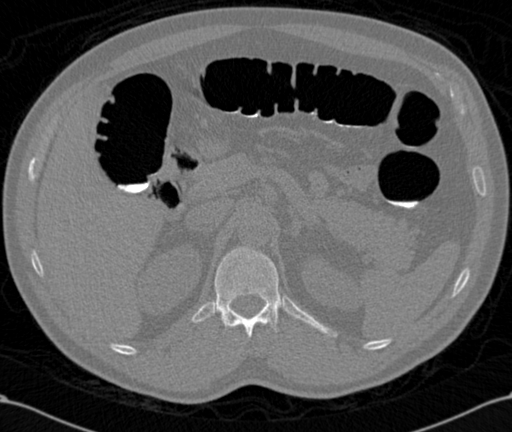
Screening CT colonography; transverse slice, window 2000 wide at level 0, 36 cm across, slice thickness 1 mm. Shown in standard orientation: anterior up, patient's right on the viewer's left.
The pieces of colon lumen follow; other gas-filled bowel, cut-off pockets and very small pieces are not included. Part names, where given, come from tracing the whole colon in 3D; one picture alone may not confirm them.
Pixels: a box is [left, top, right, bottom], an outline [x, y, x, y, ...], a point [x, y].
The fluid lies against the posterior wall of the bowel, so the patient is supine (face up).
Height: about 14 cm above the top of the iliac crests. The open lumen of the colon shows in 4 places.
1. Right colic (hepatic) flexure, on the patient's right: [95, 74, 171, 191]; 4.0 cm wide; 5% of it is fluid, contrast-tagged, about 1180 HU, up to 8 mm deep, fluid at [117, 181, 148, 191].
2. Transverse colon, on the patient's left: [201, 58, 394, 125]; 3.4 cm wide; gas, with bright residue at its wall.
3. Descending colon, on the patient's left: [379, 151, 438, 207]; 3.6 cm wide; 5% of it is fluid, tagged bright, near 860 HU, up to 6 mm deep, fluid at [388, 199, 418, 207].
4. Transverse colon, on the patient's left: [396, 92, 438, 145]; 2.5 cm wide; gas only.